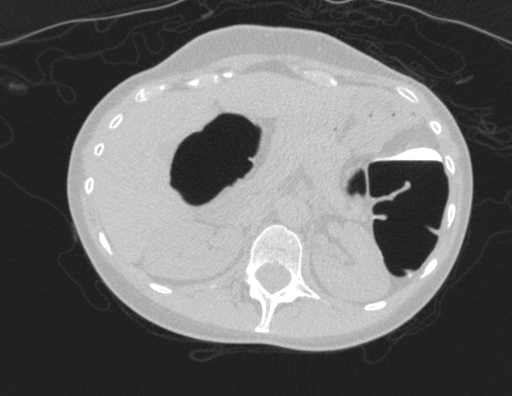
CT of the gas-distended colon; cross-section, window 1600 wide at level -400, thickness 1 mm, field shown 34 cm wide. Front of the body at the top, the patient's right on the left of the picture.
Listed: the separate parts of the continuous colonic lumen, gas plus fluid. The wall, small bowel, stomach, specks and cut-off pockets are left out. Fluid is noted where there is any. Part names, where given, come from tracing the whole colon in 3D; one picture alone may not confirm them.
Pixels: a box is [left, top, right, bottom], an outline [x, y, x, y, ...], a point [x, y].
Position: prone (lying on the front), as the fluid layers on the front side.
Level: about 13 cm above the top of the iliac crests. 3 separate pieces of colon lumen.
Loop of colon, on the patient's right, at [171, 114, 259, 204]: 4.1 cm wide. Loop of colon, on the patient's left, at [349, 171, 365, 193]: 0.9 cm wide. Loop of colon, on the patient's left, at [369, 148, 447, 275]: 3.4 cm wide, about 10% fluid, tagged bright, near 890 HU, up to 10 mm deep, fluid at [376, 148, 441, 162].
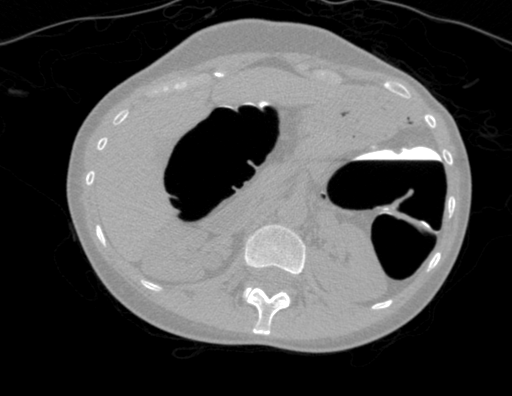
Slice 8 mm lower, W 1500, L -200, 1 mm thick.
Colon lumen: 3 pieces.
Loop of colon, on the patient's right, at outline [248, 102, 266, 102, 275, 112, 277, 134, 272, 147, 259, 164, 248, 158, 246, 163, 253, 174, 239, 187, 232, 184, 230, 188, 234, 191, 204, 215, 192, 220, 181, 218, 182, 211, 171, 201, 179, 198, 165, 185, 165, 172, 175, 147, 215, 109, 238, 113]: 4.6 cm wide, a little fluid, tagged (370 HU), up to 5 mm deep, fluid at [245, 102, 268, 109]. Loop of colon, on the patient's left, at [328, 147, 445, 229]: 3.5 cm wide, about 15% fluid, contrast-tagged, about 850 HU, up to 11 mm deep, fluid at [352, 147, 444, 163]. Loop of colon, on the patient's left, at [372, 215, 435, 278]: 3.3 cm wide.
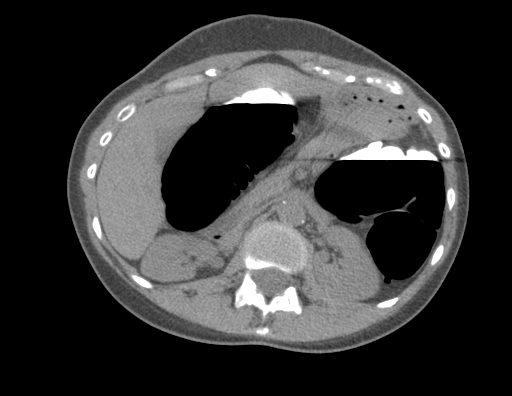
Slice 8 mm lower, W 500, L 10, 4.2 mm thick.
3 separate pieces of colon lumen.
Loop of colon, on the patient's right, at outline [261, 89, 270, 89, 291, 101, 290, 129, 281, 140, 292, 140, 255, 172, 245, 161, 243, 166, 251, 178, 244, 179, 246, 184, 242, 188, 232, 180, 230, 183, 238, 192, 233, 197, 228, 193, 227, 203, 205, 224, 195, 228, 175, 225, 168, 215, 163, 175, 177, 145, 210, 109]: 4.5 cm wide, 5% of it is fluid, tagged (880 HU), up to 13 mm deep, fluid at [219, 89, 291, 107]. Loop of colon, on the patient's left, at [317, 142, 443, 226]: 4.3 cm wide, 15% of it is fluid, tagged bright, near 880 HU, up to 14 mm deep, fluid at [339, 142, 436, 162]. Loop of colon, on the patient's left, at [368, 213, 434, 277]: 3.8 cm wide.